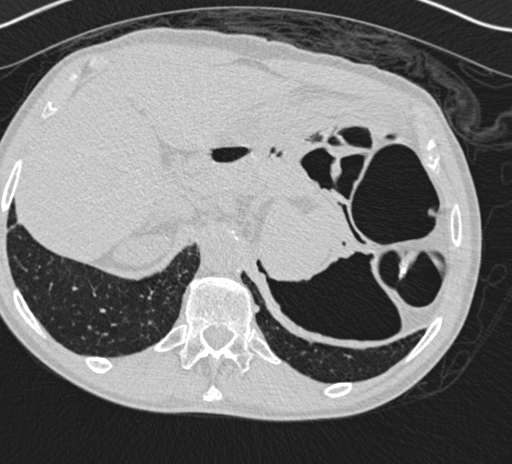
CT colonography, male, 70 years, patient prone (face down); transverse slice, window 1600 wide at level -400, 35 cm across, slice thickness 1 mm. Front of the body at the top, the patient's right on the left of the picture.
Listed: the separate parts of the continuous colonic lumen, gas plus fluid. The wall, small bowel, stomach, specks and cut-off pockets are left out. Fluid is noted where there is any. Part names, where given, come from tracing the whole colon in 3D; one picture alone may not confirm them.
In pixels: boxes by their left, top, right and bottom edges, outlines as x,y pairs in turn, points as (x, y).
The slice lies about 14 cm above the iliac crests. 2 separate pieces of colon lumen.
| Part | Side | Place | Width | Content |
| --- | --- | --- | --- | --- |
| transverse colon | on the patient's left | (l=352, t=145, r=438, b=243) | 5.0 cm | gas |
| descending colon | on the patient's left | outline (390,251,393,251,399,259,397,263,399,281,405,277,421,252,429,258,441,278,439,288,430,302,420,306,412,305,400,295,395,287,383,280,379,270,380,261,384,254) | 2.4 cm | gas, with bright residue at its wall |